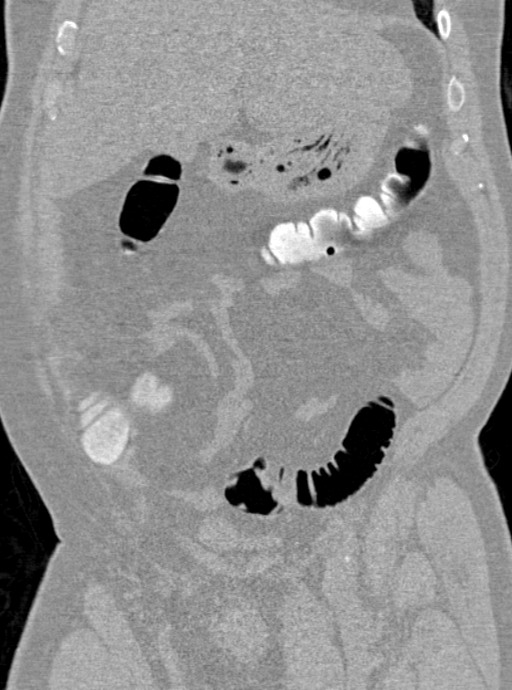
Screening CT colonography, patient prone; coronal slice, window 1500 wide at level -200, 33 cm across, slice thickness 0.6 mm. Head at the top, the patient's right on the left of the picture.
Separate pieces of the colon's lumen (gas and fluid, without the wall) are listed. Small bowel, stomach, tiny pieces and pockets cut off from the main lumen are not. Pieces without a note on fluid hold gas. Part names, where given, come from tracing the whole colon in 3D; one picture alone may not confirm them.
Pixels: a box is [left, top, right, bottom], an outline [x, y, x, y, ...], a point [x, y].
The open lumen of the colon shows in 8 places.
Cecum, on the patient's right, at [81, 401, 129, 462]: 2.5 cm wide, filled with fluid, tagged (270 HU). Transverse colon near the right colic (hepatic) flexure, on the patient's right, at [120, 181, 178, 240]: 2.8 cm wide. Cecum, on the patient's right, at [133, 375, 171, 407]: 1.5 cm wide, filled with fluid, tagged bright, near 210 HU. Transverse colon near the right colic (hepatic) flexure, on the patient's right, at [139, 156, 180, 179]: 1.4 cm wide, a trace of fluid. Sigmoid colon, near the midline, at outline [250, 469, 258, 479, 261, 488, 269, 491, 271, 499, 276, 503, 267, 513, 250, 512, 244, 502, 233, 504, 226, 497, 226, 489, 234, 488, 238, 482, 239, 475, 243, 471]: 1.7 cm wide. Transverse colon near the splenic flexure, on the patient's left, at outline [403, 148, 426, 152, 429, 166, 423, 184, 392, 220, 354, 244, 306, 262, 283, 264, 272, 254, 270, 260, 264, 257, 264, 250, 271, 253, 271, 235, 280, 224, 309, 224, 321, 210, 341, 212, 352, 222, 355, 206, 363, 196, 371, 197, 385, 210, 381, 194, 387, 176, 397, 175, 404, 182, 411, 181, 409, 175, 397, 170, 396, 157]: 2.6 cm wide, about 80% fluid, tagged (420 HU), fluid at outline [389, 175, 409, 182, 404, 191, 409, 197, 405, 203, 386, 209, 396, 210, 389, 215, 392, 220, 377, 226, 354, 244, 340, 249, 329, 247, 328, 255, 306, 262, 283, 264, 272, 254, 270, 260, 264, 257, 264, 250, 271, 253, 271, 235, 280, 224, 309, 224, 321, 210, 341, 212, 352, 222, 355, 206, 363, 196, 371, 197, 385, 210, 382, 183]. Sigmoid colon, on the patient's left, at [297, 470, 311, 504]: 0.8 cm wide. Sigmoid colon near the descending colon, on the patient's left, at outline [371, 402, 393, 413, 394, 425, 387, 439, 389, 443, 379, 447, 383, 455, 380, 462, 373, 464, 375, 469, 371, 475, 352, 493, 333, 504, 319, 506, 312, 473, 314, 471, 320, 476, 320, 469, 323, 469, 330, 476, 329, 463, 339, 469, 335, 455, 339, 451, 348, 453, 343, 441, 355, 417, 362, 408, 371, 407]: 2.5 cm wide.